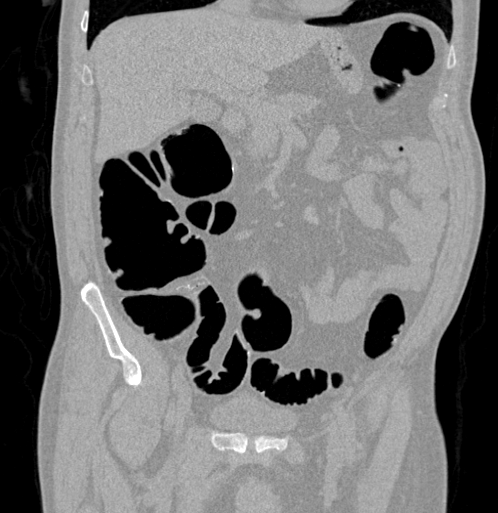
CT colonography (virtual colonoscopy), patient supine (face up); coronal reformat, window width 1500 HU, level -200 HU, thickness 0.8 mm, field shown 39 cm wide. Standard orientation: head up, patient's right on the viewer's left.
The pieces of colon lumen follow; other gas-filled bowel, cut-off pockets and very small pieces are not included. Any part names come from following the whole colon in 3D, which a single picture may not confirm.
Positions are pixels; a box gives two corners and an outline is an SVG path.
The open lumen of the colon shows in 11 places.
| Part | Side | Place | Width | Content |
| --- | --- | --- | --- | --- |
| ascending colon near the cecum | on the patient's right | outline M111 159L122 161L161 202L172 206L178 216L165 221L169 234L181 223L187 229L179 239L181 244L192 236L201 241L205 257L200 268L178 275L160 287L137 290L118 286L116 281L124 270H112L107 262L105 248L112 240L102 235L100 208L104 195L100 176Z | 4.9 cm | gas-filled, no fluid |
| cecum | on the patient's right | x1=122 y1=295 x2=194 y2=339 | 3.1 cm | no fluid |
| right colic (hepatic) flexure | on the patient's right | outline M136 152L141 154L147 161L155 174L159 185L153 182L129 160L130 155Z | 1.1 cm | gas only |
| right colic (hepatic) flexure | on the patient's right | x1=151 y1=152 x2=164 y2=178 | 0.6 cm | filled with gas |
| transverse colon near the right colic (hepatic) flexure | on the patient's right | x1=162 y1=124 x2=231 y2=197 | 4.4 cm | gas-filled, no fluid |
| sigmoid colon | near the midline | x1=238 y1=275 x2=290 y2=350 | 2.8 cm | filled with gas |
| sigmoid colon | near the midline | outline M260 358H267L270 364L277 365L273 383L291 373L299 381L301 372L308 369L314 379L315 370L326 373V386L319 393L308 396L305 402L283 403L271 399L265 395L264 389L261 391L251 383L252 366Z | 2.0 cm | gas-filled, no fluid |
| sigmoid colon | on the patient's left | x1=332 y1=374 x2=341 y2=386 | 0.7 cm | gas only |
| sigmoid colon near the descending colon | on the patient's left | outline M391 294L400 301L403 322L398 326V332L391 336L390 346L372 357L365 351V338L366 333L369 331L370 319L382 299Z | 2.3 cm | filled with gas |
| left colic (splenic) flexure | on the patient's left | x1=371 y1=23 x2=433 y2=82 | 3.1 cm | filled with gas |
| transverse colon near the left colic (splenic) flexure | on the patient's left | x1=375 y1=84 x2=395 y2=98 | 0.7 cm | gas only |